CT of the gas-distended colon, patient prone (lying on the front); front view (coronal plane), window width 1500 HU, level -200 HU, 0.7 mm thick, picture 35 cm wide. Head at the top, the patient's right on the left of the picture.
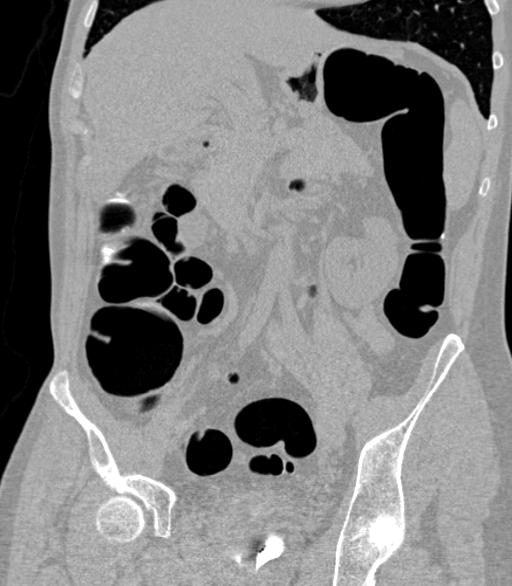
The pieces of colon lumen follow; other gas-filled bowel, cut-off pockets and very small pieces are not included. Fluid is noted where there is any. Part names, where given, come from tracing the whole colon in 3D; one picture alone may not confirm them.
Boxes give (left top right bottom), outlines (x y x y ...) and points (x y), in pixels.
9 separate pieces of colon lumen.
| Part | Side | Place | Width | Content |
| --- | --- | --- | --- | --- |
| cecum near the ascending colon | on the patient's right | (86 306 182 396) | 4.9 cm | gas |
| transverse colon | on the patient's right | (99 240 171 302) | 2.8 cm | gas |
| transverse colon near the right colic (hepatic) flexure | on the patient's right | (101 197 130 234) | 1.8 cm | gas, with bright residue at its wall |
| sigmoid colon | on the patient's right | (187 429 231 474) | 2.4 cm | gas |
| sigmoid colon near the rectum | near the midline | (235 399 315 456) | 3.1 cm | gas |
| sigmoid colon | near the midline | (250 455 282 474) | 1.1 cm | gas |
| rectum | near the midline | outline (273 535 278 536 282 539 285 546 284 551 273 558 258 560 256 558 257 551 263 549 266 540) | 1.3 cm | filled with fluid, tagged bright, near 1230 HU |
| stretch from the descending colon to the transverse colon | on the patient's left | outline (341 49 383 57 395 67 414 70 419 76 425 73 436 83 443 106 444 194 443 227 437 238 411 238 386 178 382 130 387 120 405 115 409 109 397 109 369 121 352 121 329 109 324 67 327 58) | 4.5 cm | gas |
| descending colon near the sigmoid colon | on the patient's left | (384 242 443 337) | 2.9 cm | gas |